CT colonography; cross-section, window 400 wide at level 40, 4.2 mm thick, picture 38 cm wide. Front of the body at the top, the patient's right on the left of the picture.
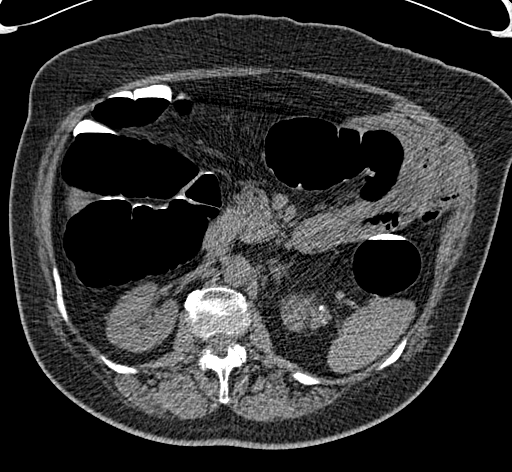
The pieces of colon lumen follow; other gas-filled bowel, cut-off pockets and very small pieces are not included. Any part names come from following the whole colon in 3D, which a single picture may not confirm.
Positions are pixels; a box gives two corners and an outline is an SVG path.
The fluid lies against the front wall of the bowel, so the patient is prone (lying on the front).
The slice lies about 9 cm above the iliac crests. 6 separate pieces of colon lumen.
1. Colon, on the patient's right: outline M86 120L119 139L167 150L189 162L196 172L167 197L125 195L121 189L101 193L88 185L71 183L63 172L64 161L77 141V124Z; 4.2 cm wide; 5% of it is fluid, tagged (880 HU), up to 12 mm deep, fluid at x1=75 y1=120 x2=111 y2=135.
2. Colon, on the patient's right: x1=65 y1=200 x2=217 y2=285; 5.0 cm wide; gas-filled; some tagged residue lies along the wall.
3. Colon, on the patient's right: x1=94 y1=86 x2=170 y2=125; 2.5 cm wide; fluid fills about 30%, contrast-tagged, about 830 HU, up to 13 mm deep, fluid at x1=110 y1=86 x2=170 y2=102.
4. Colon, near the midline: outline M204 175H211L216 181L219 201L218 205L198 200L187 195V192Z; 1.7 cm wide; filled with gas.
5. Colon, on the patient's left: x1=266 y1=119 x2=401 y2=196; 4.7 cm wide; no fluid.
6. Colon, on the patient's left: x1=355 y1=235 x2=419 y2=289; 3.5 cm wide; about 5% fluid, tagged (1060 HU), up to 4 mm deep, fluid at x1=369 y1=235 x2=404 y2=240.
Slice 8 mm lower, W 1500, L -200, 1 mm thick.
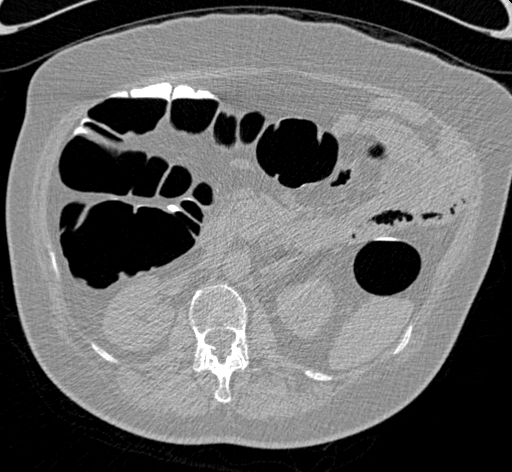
Colon lumen: 11 pieces.
1. Colon, on the patient's right: outline M79 127L86 131L83 138L112 156L140 152L147 163L152 157L163 160L167 167L153 195L133 194L132 187L125 194L84 191L64 183L60 159Z; 3.6 cm wide; a little fluid, contrast-tagged, about 630 HU, up to 8 mm deep, fluid at x1=74 y1=127 x2=86 y2=137.
2. Colon, on the patient's right: x1=60 y1=201 x2=199 y2=287; 4.9 cm wide; gas, with bright residue at its wall.
3. Colon, on the patient's right: x1=85 y1=123 x2=120 y2=140; 0.4 cm wide; gas-filled, no fluid.
4. Colon, on the patient's right: x1=88 y1=83 x2=217 y2=133; 3.1 cm wide; about 25% fluid, contrast-tagged, about 790 HU, up to 14 mm deep, fluid at x1=110 y1=83 x2=215 y2=101.
5. Colon, on the patient's right: x1=160 y1=166 x2=190 y2=197; 1.7 cm wide; gas-filled, no fluid.
6. Colon, near the midline: x1=181 y1=201 x2=202 y2=221; 0.8 cm wide; gas only.
7. Colon, near the midline: x1=193 y1=183 x2=211 y2=204; 1.2 cm wide; gas-filled, no fluid.
8. Colon, near the midline: x1=214 y1=113 x2=235 y2=144; 1.5 cm wide; gas only.
9. Colon, near the midline: x1=240 y1=112 x2=263 y2=142; 1.5 cm wide; gas-filled, no fluid.
10. Colon, on the patient's left: x1=256 y1=119 x2=337 y2=187; 3.9 cm wide; gas-filled, no fluid.
11. Colon, on the patient's left: x1=354 y1=237 x2=419 y2=294; 4.1 cm wide; under 5% fluid, tagged bright, near 840 HU, up to 4 mm deep, fluid at x1=376 y1=237 x2=395 y2=241.
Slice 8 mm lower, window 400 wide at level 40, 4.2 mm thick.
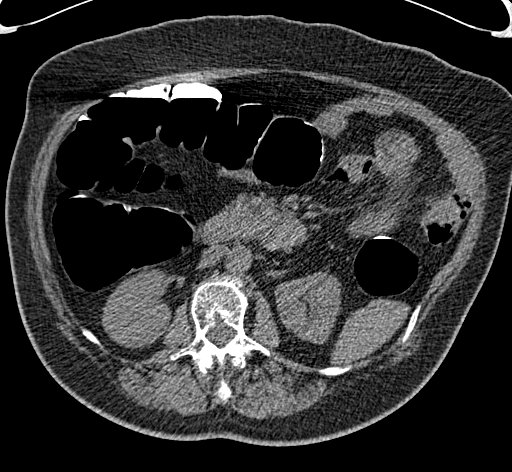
6 separate pieces of colon lumen.
1. Colon, on the patient's right: outline M74 199H89L98 204L99 210L121 206L131 238L134 211L150 208L164 211L172 222L176 215L180 218L189 229L190 239L185 243L180 235L175 252L150 263L136 265L132 254L126 271L109 282L100 279L96 288H85L71 277L54 228L57 207Z; 5.2 cm wide; gas, with bright residue at its wall.
2. Colon, on the patient's right: outline M178 84H203L216 89L218 101L213 116L222 103L235 107L237 131L242 108L261 106L270 112L251 153L240 165L228 166L206 153L208 131L199 145L188 146L183 138L178 142L164 138L161 121L154 126L151 137L135 141L126 134L119 138L129 148V155L116 161L118 167L109 179L105 172L88 187H74L61 180L60 149L80 122H97L89 115L91 108L113 94Z; 4.0 cm wide; fluid fills about 10%, tagged bright, near 810 HU, up to 15 mm deep, fluid at x1=110 y1=84 x2=218 y2=103.
3. Colon, on the patient's right: outline M133 163H140L142 165V168L134 185L131 188L126 189L121 185L120 181L123 174Z; 1.1 cm wide; gas-filled, no fluid.
4. Colon, on the patient's right: x1=139 y1=168 x2=159 y2=189; 1.2 cm wide; no fluid.
5. Colon, on the patient's left: x1=254 y1=119 x2=320 y2=185; 4.1 cm wide; gas, with bright residue at its wall.
6. Colon, on the patient's left: x1=356 y1=240 x2=415 y2=291; 3.5 cm wide; gas-filled; some tagged residue lies along the wall.